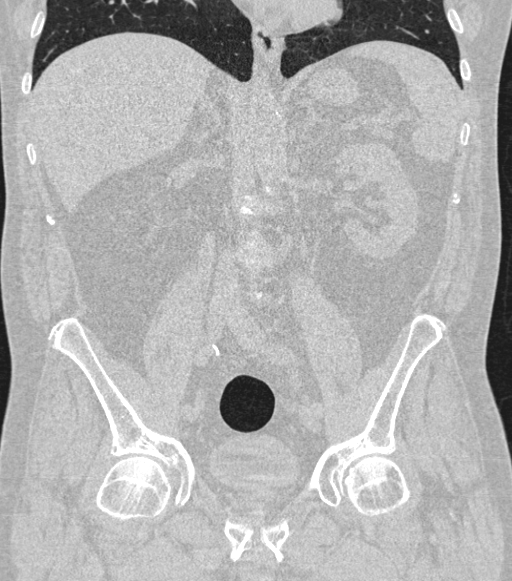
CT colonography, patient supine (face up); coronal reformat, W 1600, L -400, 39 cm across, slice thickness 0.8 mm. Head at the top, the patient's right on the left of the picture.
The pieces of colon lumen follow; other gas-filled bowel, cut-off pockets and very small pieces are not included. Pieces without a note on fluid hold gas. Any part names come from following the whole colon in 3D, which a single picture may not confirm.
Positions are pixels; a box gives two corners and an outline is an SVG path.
One piece of colon lumen.
1. Sigmoid colon, near the midline: x1=220 y1=376 x2=273 y2=431; 4.0 cm wide.